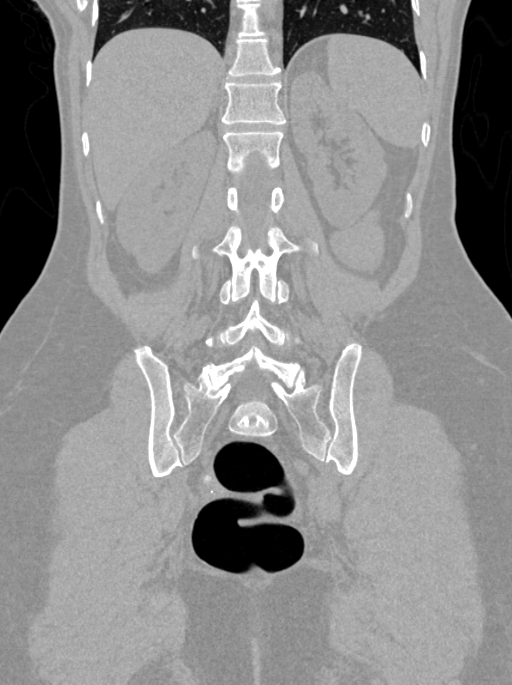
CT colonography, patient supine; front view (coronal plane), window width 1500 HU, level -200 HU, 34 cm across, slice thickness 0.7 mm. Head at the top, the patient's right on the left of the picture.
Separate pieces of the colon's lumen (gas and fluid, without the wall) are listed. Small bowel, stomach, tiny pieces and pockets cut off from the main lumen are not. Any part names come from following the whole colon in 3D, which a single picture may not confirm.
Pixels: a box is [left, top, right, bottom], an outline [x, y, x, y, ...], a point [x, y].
Colon lumen: 3 pieces.
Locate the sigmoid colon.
Near the midline, [214, 443, 283, 491], 3.2 cm wide, gas-filled, no fluid.
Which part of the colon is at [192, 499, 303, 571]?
Rectum near the sigmoid colon, 3.3 cm wide, gas-filled, no fluid.
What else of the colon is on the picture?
Rectosigmoid region, near the midline, [263, 495, 293, 515], 1.3 cm wide, filled with gas.